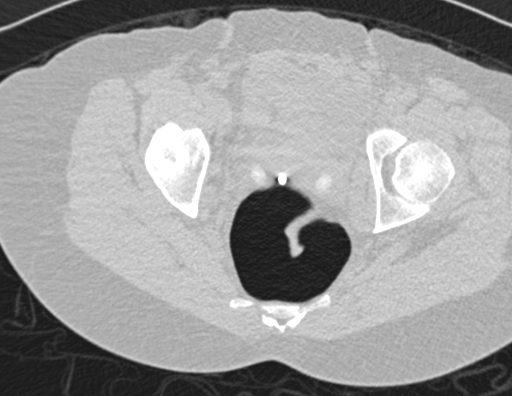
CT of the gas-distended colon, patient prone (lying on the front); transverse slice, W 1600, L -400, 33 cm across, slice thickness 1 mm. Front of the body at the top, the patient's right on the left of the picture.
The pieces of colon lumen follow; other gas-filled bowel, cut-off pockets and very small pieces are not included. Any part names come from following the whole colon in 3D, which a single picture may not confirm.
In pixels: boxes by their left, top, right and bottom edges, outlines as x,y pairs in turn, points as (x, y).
Height: about 12 cm below the top of the iliac crests. Colon lumen: one piece.
1. Rectum near the sigmoid colon: (l=230, t=186, r=350, b=301); 3.6 cm wide; gas only.
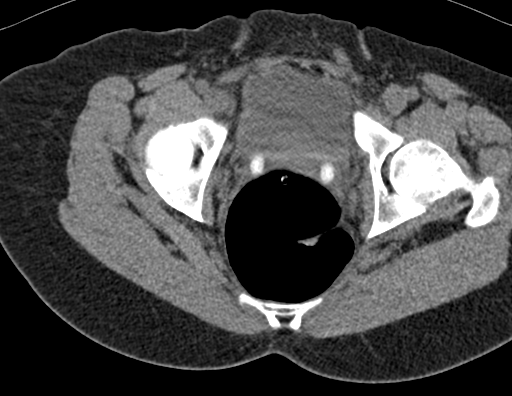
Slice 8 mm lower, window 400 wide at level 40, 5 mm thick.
One piece of colon lumen.
1. Rectum near the sigmoid colon: (l=227, t=174, r=352, b=300); 4.5 cm wide; filled with gas.
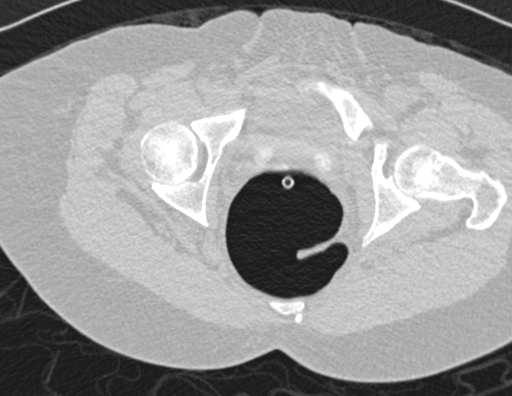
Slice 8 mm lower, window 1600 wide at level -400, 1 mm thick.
The open lumen of the colon shows in one place.
1. Rectum: (l=226, t=173, r=347, b=297); 5.1 cm wide; filled with gas.